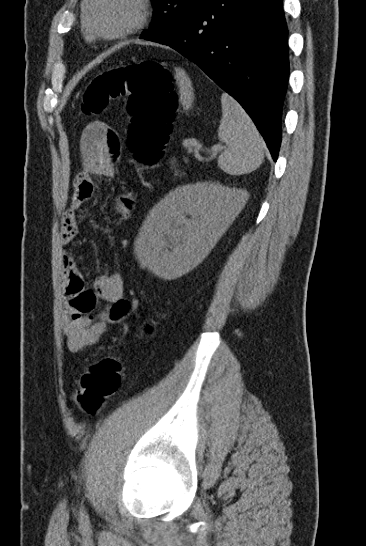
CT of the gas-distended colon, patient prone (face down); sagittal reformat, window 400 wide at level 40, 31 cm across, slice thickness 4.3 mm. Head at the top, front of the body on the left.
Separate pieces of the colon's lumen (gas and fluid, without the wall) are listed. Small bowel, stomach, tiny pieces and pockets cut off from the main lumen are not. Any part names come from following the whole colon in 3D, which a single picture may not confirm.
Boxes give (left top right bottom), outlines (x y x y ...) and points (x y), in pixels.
The plane lies 9 cm left of the midline. 3 separate pieces of colon lumen.
1. Junction of the sigmoid and descending colon: outline (107 360 115 362 118 366 118 368 112 367 111 370 118 376 119 380 111 392 100 396 96 408 91 409 80 398 82 398 88 390 88 387 83 385 82 379 85 375 89 376 92 374 93 367 101 366 103 362); 2.2 cm wide; filled with gas.
2. Splenic flexure running into the transverse colon: outline (119 70 122 71 123 92 118 86 117 91 113 96 106 87 105 91 107 98 105 103 98 110 92 111 84 100 88 94 89 87 98 77 102 77 106 73); 1.7 cm wide; no fluid.
3. Descending colon running into the splenic flexure: (126 63 175 160); 3.2 cm wide; gas only.